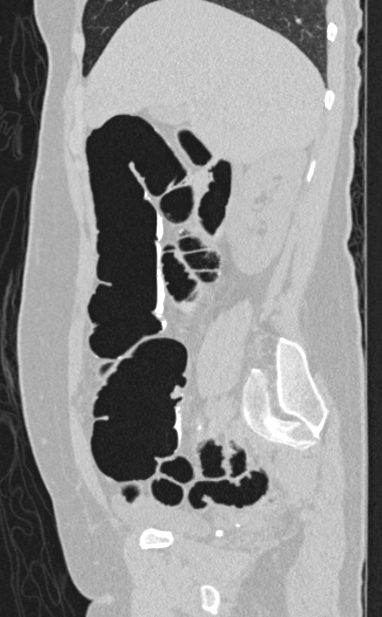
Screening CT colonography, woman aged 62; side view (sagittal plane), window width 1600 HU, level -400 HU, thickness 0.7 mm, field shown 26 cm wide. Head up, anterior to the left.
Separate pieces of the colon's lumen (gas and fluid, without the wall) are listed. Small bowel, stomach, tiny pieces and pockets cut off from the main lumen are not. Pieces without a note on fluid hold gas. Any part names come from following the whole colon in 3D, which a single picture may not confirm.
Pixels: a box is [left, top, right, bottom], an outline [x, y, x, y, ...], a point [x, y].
Patient supine: fluid settles along the posterior wall.
The plane lies 6 cm right of the midline. Colon lumen: 5 pieces.
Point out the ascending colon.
[161, 186, 192, 221], 1.8 cm wide; [180, 238, 200, 251], 0.9 cm wide; outline [198, 252, 205, 252, 202, 256, 204, 259, 209, 259, 210, 254, 212, 260, 213, 255, 215, 255, 219, 272, 216, 278, 206, 281, 203, 280, 200, 276, 200, 273, 208, 273, 209, 275, 212, 274, 216, 268, 215, 267, 209, 268, 206, 266, 195, 268, 192, 267, 186, 260, 186, 254], 1.0 cm wide, a trace of fluid.
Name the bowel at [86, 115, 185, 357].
Transverse colon running into the hepatic flexure, 4.2 cm wide, about 5% fluid, tagged (830 HU), fluid at outline [156, 215, 159, 215, 161, 218, 162, 228, 161, 237, 157, 241, 157, 243, 160, 246, 160, 255, 158, 262, 163, 286, 162, 312, 160, 314, 163, 317, 163, 321, 165, 323, 165, 327, 163, 329, 161, 329, 161, 323, 151, 313, 151, 311, 156, 306, 156, 246, 154, 243, 154, 240, 157, 239].
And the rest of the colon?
Cecum near the ascending colon, [91, 338, 186, 480], 4.7 cm wide, a little fluid, tagged bright, near 540 HU, up to 6 mm deep, fluid at [172, 412, 180, 446].